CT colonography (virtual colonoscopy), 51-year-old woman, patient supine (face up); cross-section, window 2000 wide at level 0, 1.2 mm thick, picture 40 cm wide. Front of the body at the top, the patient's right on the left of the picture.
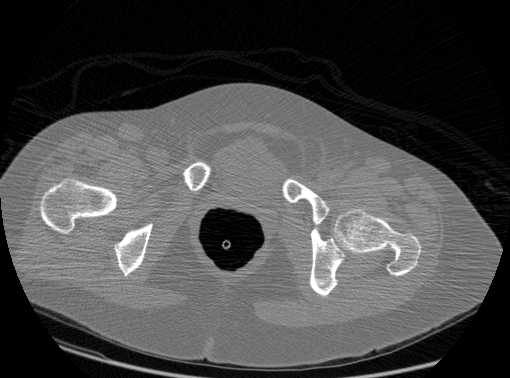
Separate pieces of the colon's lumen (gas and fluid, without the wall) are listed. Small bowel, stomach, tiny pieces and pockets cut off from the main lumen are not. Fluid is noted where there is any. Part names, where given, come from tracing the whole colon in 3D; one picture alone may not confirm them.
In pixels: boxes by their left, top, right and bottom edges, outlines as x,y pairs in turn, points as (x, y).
Height: about 17 cm below the top of the iliac crests. Colon lumen: one piece.
| Part | Place | Width |
| --- | --- | --- |
| rectum | (l=199, t=208, r=263, b=270) | 4.2 cm |
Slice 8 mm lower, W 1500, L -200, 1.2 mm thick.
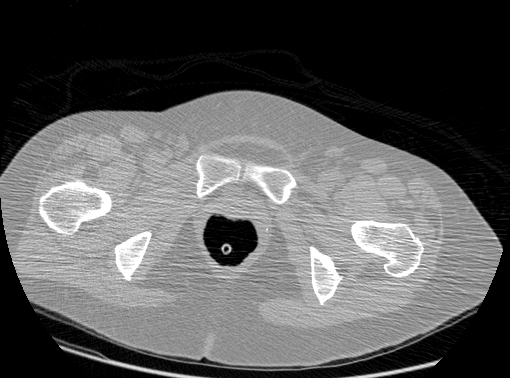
One piece of colon lumen.
| Part | Place | Width | Content |
| --- | --- | --- | --- |
| rectum | (l=204, t=216, r=256, b=265) | 3.2 cm | gas-filled; some tagged residue lies along the wall |
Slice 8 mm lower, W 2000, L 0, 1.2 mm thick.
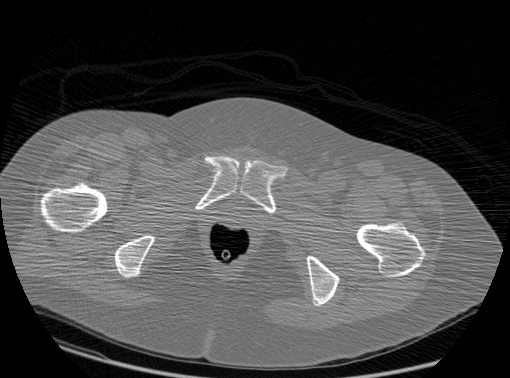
One piece of colon lumen.
| Part | Place | Width | Content |
| --- | --- | --- | --- |
| rectum | outline (216,224,226,228,223,228,223,230,235,232,244,230,247,235,246,238,248,239,248,244,244,252,238,254,230,261,223,261,229,261,230,257,232,256,230,250,227,248,212,249,211,245,214,243,211,242,211,231,213,226) | 1.6 cm | gas-filled; some tagged residue lies along the wall |